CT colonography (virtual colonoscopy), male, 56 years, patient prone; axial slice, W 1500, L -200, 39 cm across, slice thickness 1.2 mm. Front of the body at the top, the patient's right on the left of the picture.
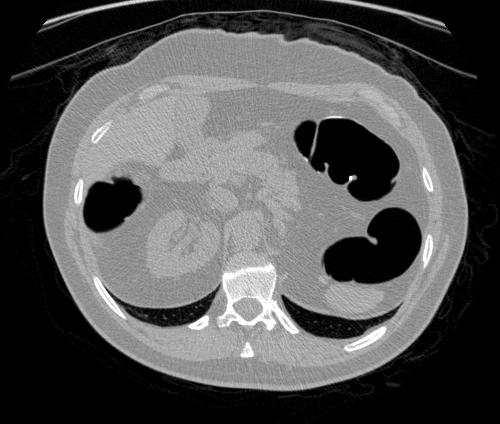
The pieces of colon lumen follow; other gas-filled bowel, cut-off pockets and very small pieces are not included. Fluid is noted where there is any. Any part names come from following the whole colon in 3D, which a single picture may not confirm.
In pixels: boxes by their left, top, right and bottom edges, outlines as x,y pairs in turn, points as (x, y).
Level: about 16 cm above the iliac crests. Colon lumen: 4 pieces.
| Part | Side | Place | Width | Content |
| --- | --- | --- | --- | --- |
| right colic (hepatic) flexure | on the patient's right | (l=84, t=179, r=140, b=231) | 3.3 cm | gas |
| transverse colon | on the patient's left | (l=295, t=121, r=315, b=156) | 1.4 cm | gas |
| transverse colon near the splenic flexure | on the patient's left | (l=311, t=119, r=398, b=200) | 4.0 cm | gas, with bright residue at its wall |
| descending colon | on the patient's left | (l=324, t=208, r=420, b=282) | 3.4 cm | gas |